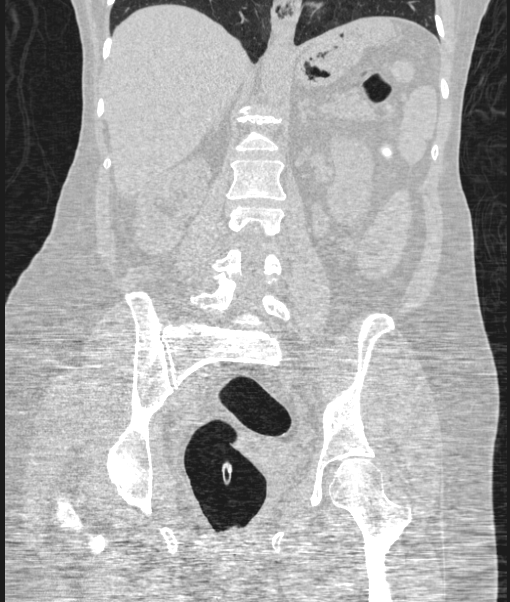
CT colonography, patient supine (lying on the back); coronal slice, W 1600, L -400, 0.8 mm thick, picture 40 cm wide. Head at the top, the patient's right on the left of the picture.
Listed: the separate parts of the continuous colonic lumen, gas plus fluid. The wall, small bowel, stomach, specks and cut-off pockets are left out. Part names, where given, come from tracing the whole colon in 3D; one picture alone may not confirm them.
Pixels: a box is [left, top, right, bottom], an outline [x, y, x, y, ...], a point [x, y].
3 separate pieces of colon lumen.
| Part | Side | Place | Width | Content |
| --- | --- | --- | --- | --- |
| colon | - | outline [214, 421, 233, 429, 235, 436, 229, 445, 265, 481, 265, 496, 256, 513, 244, 525, 225, 525, 219, 530, 203, 512, 185, 466, 187, 446, 193, 435] | 5.1 cm | gas-filled; some tagged residue lies along the wall |
| colon | near the midline | outline [239, 377, 254, 381, 283, 407, 290, 420, 285, 431, 275, 435, 258, 432, 244, 424, 222, 402, 220, 394, 223, 388] | 3.0 cm | no fluid |
| colon | on the patient's left | outline [374, 75, 376, 75, 390, 88, 385, 97, 380, 100, 372, 99, 364, 86, 364, 83] | 1.5 cm | gas-filled, no fluid |